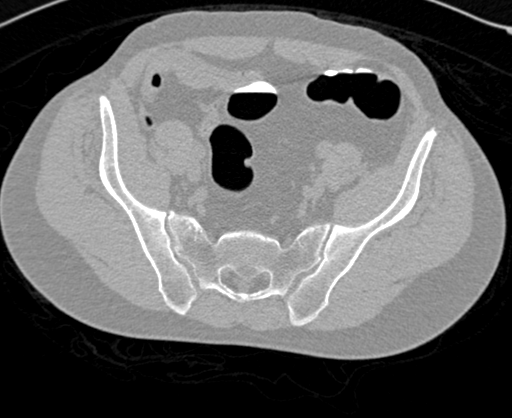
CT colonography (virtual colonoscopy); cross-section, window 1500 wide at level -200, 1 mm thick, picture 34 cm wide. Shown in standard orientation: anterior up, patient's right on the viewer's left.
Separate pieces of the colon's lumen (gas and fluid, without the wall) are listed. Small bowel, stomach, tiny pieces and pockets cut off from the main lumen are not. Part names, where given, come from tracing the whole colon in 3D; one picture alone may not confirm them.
Pixels: a box is [left, top, right, bottom], an outline [x, y, x, y, ...], a point [x, y].
Position: prone (face down), as the fluid layers on the front side.
Level: about 7 cm below the top of the iliac crests. Colon lumen: 3 pieces.
| Part | Side | Place | Width | Content |
| --- | --- | --- | --- | --- |
| sigmoid colon near the rectum | near the midline | [210, 125, 252, 189] | 2.3 cm | gas-filled, no fluid |
| sigmoid colon | near the midline | [228, 82, 276, 119] | 2.2 cm | fluid fills about 25%, contrast-tagged, about 1010 HU, up to 9 mm deep, fluid at [232, 82, 276, 94] |
| sigmoid colon | on the patient's left | outline [344, 69, 367, 69, 375, 75, 377, 83, 393, 83, 399, 92, 395, 111, 386, 118, 370, 117, 354, 102, 351, 95, 343, 102, 332, 98, 317, 100, 308, 95, 308, 86, 324, 72] | 2.3 cm | fluid fills about 10%, tagged bright, near 740 HU, up to 5 mm deep, fluid at [324, 69, 371, 76] |